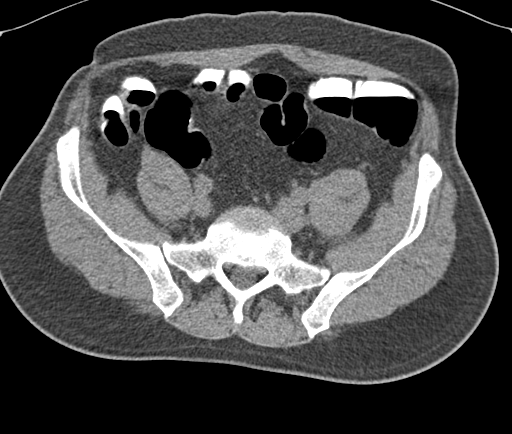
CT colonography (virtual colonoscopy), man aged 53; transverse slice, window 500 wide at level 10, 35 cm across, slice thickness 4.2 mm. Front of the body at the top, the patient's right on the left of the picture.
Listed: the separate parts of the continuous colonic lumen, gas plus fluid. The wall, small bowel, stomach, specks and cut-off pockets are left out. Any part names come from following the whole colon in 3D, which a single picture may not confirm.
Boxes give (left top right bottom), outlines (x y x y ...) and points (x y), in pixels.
Patient prone (lying on the front): fluid settles along the front wall.
Level: about 4 cm below the iliac crests. The open lumen of the colon shows in 2 places.
Sigmoid colon, on the patient's right, at outline (174 94 180 94 187 101 180 101 188 116 185 132 189 135 199 133 207 145 206 153 192 166 185 166 164 148 154 145 146 134 149 112 158 108 164 95 173 97): 2.7 cm wide, gas only. Sigmoid colon near the descending colon, on the patient's left, at outline (330 78 352 83 390 83 405 88 415 104 415 114 404 141 395 143 392 135 379 133 375 121 370 125 355 116 355 99 349 100 347 114 319 105 318 99 313 98 313 86): 3.0 cm wide, fluid fills about 40%, tagged (560 HU), up to 16 mm deep, fluid at (313 78 412 101).